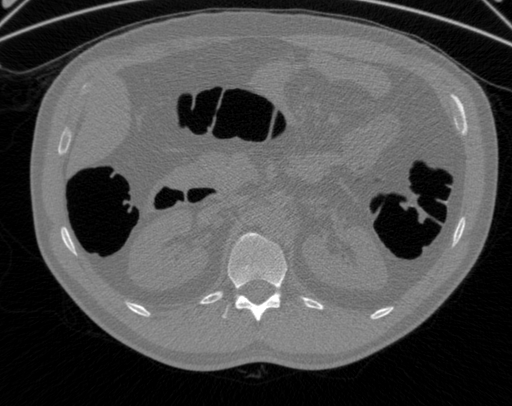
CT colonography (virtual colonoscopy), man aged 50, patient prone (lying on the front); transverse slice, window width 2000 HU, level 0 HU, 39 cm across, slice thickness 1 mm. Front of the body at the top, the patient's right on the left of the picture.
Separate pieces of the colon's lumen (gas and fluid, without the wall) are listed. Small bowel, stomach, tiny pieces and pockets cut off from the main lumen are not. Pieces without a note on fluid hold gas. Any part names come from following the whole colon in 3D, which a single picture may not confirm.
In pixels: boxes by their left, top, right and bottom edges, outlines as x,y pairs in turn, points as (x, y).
The slice lies about 15 cm above the iliac crests. Colon lumen: 6 pieces.
1. Right colic (hepatic) flexure, on the patient's right: (l=67, t=167, r=138, b=255); 4.2 cm wide.
2. Transverse colon, on the patient's right: outline (214,88,221,89,215,103,211,121,205,127,206,130,197,133,188,125,181,125,178,109,180,98,183,95,190,96,191,102,189,109,192,111,195,108,197,96,204,91,209,91); 1.6 cm wide.
3. Transverse colon, near the midline: (l=213, t=89, r=271, b=140); 3.3 cm wide.
4. Transverse colon, near the midline: (l=273, t=113, r=284, b=135); 0.7 cm wide.
5. Descending colon, on the patient's left: outline (391,194,404,199,398,202,404,211,409,208,415,210,416,221,419,224,422,225,429,219,440,227,429,243,421,246,420,253,412,258,396,255,374,227,385,202,382,201,374,211,371,203,380,195,386,197); 2.9 cm wide.
6. Descending colon, on the patient's left: outline (418,162,422,163,429,170,442,170,451,178,450,182,444,184,449,189,446,198,434,198,437,203,445,207,443,221,430,214,419,204,418,200,421,194,415,192,411,187,413,185,410,179,410,172); 2.1 cm wide.